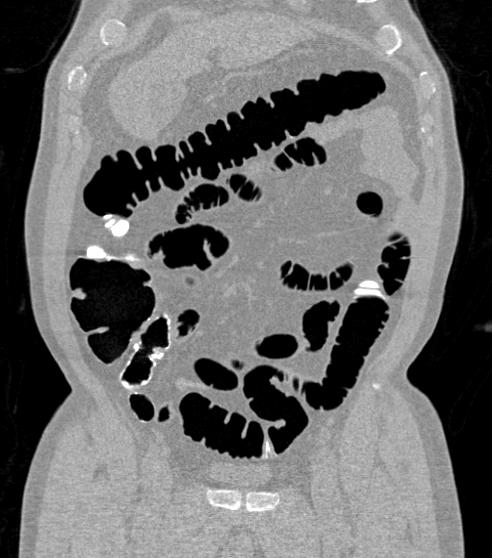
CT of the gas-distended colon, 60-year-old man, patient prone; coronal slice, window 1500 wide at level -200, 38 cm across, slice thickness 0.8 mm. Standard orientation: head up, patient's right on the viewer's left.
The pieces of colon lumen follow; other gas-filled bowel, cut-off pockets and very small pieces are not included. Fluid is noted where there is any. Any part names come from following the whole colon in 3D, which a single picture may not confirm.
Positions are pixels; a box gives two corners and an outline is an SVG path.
The open lumen of the colon shows in 5 places.
Cecum near the ascending colon, on the patient's right, at outline M91 246H98L109 256L131 255L139 259L116 261L147 273L149 279L141 283L153 294L150 314L131 332L120 354L107 362L94 352L88 338L106 332L108 327L85 331L71 307L73 298L87 297L79 287L72 289L70 272Z: 4.6 cm wide, about 5% fluid, tagged (1290 HU), fluid at x1=85 y1=246 x2=139 y2=261. Transverse colon, across the midline, at outline M349 71L378 74L384 89L357 108L327 113L320 122L307 120L295 135L285 128V138L278 144L272 140L265 150L254 141L255 155L243 156L240 165L231 158L225 168L218 161L212 179L199 165L195 174L187 166V177L179 171L183 185L177 189L159 175L154 190L147 178L146 198L139 200L132 191L135 205L125 204L131 212L124 218L87 207L85 187L106 156L117 162L124 151L141 170L139 148L147 147L156 162L158 147L170 145L178 163L185 158L181 141L193 153L189 137L199 132L211 145L206 127L220 120L229 131L228 115L243 120L248 101L259 97L273 109V92L288 89L297 96L303 80Z: 3.3 cm wide, gas, with bright residue at its wall. Sigmoid colon, near the midline, at outline M190 393L208 399L209 409L217 405L226 411L222 421L225 425L234 413L241 416L245 420L240 432L241 439L247 435L250 422L257 423L262 431L260 455L233 457L228 451L221 453L217 448L207 445L204 435L196 440L186 434L180 404Z: 2.4 cm wide. Sigmoid colon, near the midline, at outline M262 366L282 374L281 380L273 374L268 379L269 383L285 397H294L307 419L301 431L278 453L269 435V428L278 430L286 425V421L283 418L269 420L258 416L250 405L254 397H247L244 392L245 376Z: 2.5 cm wide. Junction of the sigmoid and descending colon, on the patient's left, at outline M365 281L378 285L376 290L381 296L375 297L387 306L383 312L387 318L380 321L383 327L377 329L379 333L362 356L354 383L343 387L346 392L341 401L330 409H324L322 404L315 409L307 400L303 385H323L333 347L340 344L336 338L340 335L344 317L349 306L358 302L360 298L355 291Z: 2.8 cm wide, fluid fills about 10%, tagged (840 HU), fluid at x1=355 y1=281 x2=381 y2=297.